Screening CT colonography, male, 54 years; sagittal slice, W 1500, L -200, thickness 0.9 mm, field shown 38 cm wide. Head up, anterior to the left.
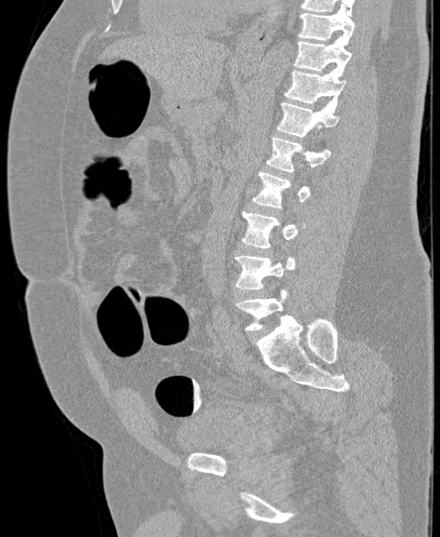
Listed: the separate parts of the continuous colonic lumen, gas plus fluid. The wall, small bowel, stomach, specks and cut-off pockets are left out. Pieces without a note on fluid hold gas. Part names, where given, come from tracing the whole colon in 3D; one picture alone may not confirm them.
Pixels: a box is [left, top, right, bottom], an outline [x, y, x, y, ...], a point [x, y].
The fluid lies against the posterior wall of the bowel, so the patient is supine.
The plane lies 2 cm left of the midline. 5 separate pieces of colon lumen.
1. Transverse colon: [84, 157, 130, 207]; 2.7 cm wide.
2. Transverse colon: [89, 60, 149, 137]; 4.7 cm wide.
3. Sigmoid colon: [97, 287, 142, 355]; 3.5 cm wide.
4. Sigmoid colon near the rectum: [145, 297, 188, 344]; 3.3 cm wide.
5. Sigmoid colon: [156, 376, 201, 416]; 3.4 cm wide; 15% of it is fluid, tagged (480 HU), up to 9 mm deep, fluid at [191, 380, 201, 412].